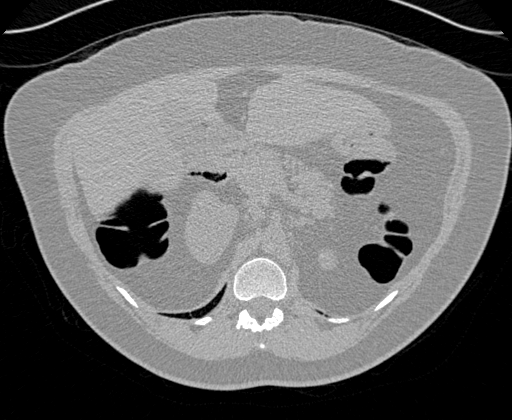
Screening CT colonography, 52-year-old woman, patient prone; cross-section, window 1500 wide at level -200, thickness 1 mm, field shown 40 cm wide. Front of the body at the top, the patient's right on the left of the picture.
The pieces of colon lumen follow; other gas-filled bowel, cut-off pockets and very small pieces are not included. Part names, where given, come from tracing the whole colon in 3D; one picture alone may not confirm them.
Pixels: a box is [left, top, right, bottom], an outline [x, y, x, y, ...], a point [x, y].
Height: about 12 cm above the iliac crests. 5 separate pieces of colon lumen.
Right colic (hepatic) flexure, on the patient's right, at outline [140, 192, 161, 196, 156, 201, 162, 205, 166, 215, 146, 226, 151, 228, 166, 221, 168, 226, 158, 242, 167, 239, 167, 246, 157, 257, 141, 252, 136, 257, 135, 265, 118, 267, 109, 262, 102, 252, 96, 231, 99, 227, 129, 231, 125, 224, 101, 223, 117, 218, 117, 210]: 2.8 cm wide, filled with gas. Left colic (splenic) flexure running into the transverse colon, on the patient's left, at outline [356, 160, 377, 161, 382, 164, 388, 163, 378, 172, 372, 172, 364, 169, 354, 178, 358, 181, 368, 177, 373, 178, 372, 187, 368, 191, 349, 193, 343, 188, 341, 182, 344, 177, 348, 177, 352, 180, 354, 176, 351, 172, 346, 172, 344, 167, 349, 162]: 1.1 cm wide, gas-filled, no fluid. Left colic (splenic) flexure, on the patient's left, at [359, 244, 401, 282]: 2.4 cm wide, filled with gas. Left colic (splenic) flexure, on the patient's left, at outline [385, 236, 406, 237, 411, 242, 410, 251, 407, 254, 405, 254, 388, 242, 385, 239]: 1.1 cm wide, no fluid. Left colic (splenic) flexure, on the patient's left, at [386, 221, 407, 232]: 0.9 cm wide, gas-filled, no fluid.